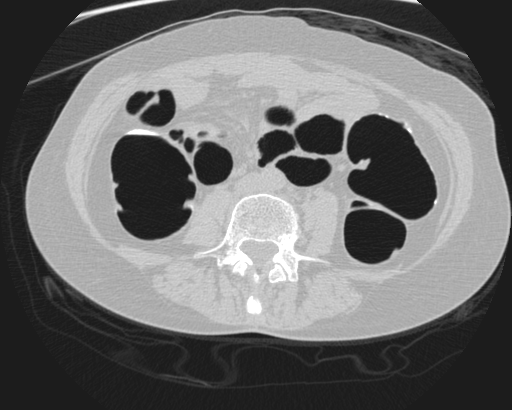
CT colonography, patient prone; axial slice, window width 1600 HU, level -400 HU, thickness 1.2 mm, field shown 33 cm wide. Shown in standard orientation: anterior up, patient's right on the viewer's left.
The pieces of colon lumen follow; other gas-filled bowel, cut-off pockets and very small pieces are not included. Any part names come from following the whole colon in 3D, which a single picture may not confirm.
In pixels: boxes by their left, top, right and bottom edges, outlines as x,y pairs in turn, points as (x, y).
Level: about 1 cm above the iliac crests. 3 separate pieces of colon lumen.
| Part | Side | Place | Width | Content |
| --- | --- | --- | --- | --- |
| colonic loop | on the patient's right | (l=112, t=136, r=194, b=238) | 4.5 cm | gas-filled; some tagged residue lies along the wall |
| colonic loop | on the patient's left | (l=344, t=210, r=405, b=262) | 3.3 cm | gas only |
| colonic loop | on the patient's left | (l=347, t=115, r=435, b=218) | 4.0 cm | gas only |